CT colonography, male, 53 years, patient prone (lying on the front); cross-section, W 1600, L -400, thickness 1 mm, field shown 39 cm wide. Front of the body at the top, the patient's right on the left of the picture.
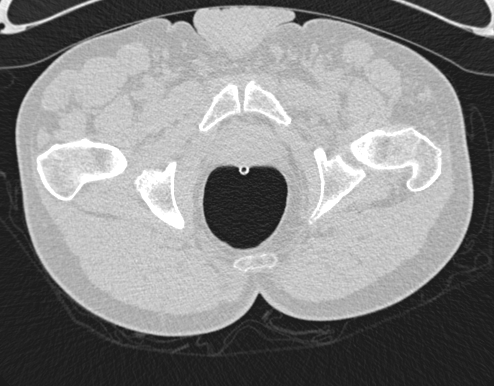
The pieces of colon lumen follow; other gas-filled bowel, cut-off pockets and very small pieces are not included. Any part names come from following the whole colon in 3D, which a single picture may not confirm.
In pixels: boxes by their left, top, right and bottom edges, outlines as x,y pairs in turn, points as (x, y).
Height: about 17 cm below the top of the iliac crests. The open lumen of the colon shows in one place.
1. Rectum, across the midline: (l=203, t=167, r=286, b=247); 5.4 cm wide; no fluid.